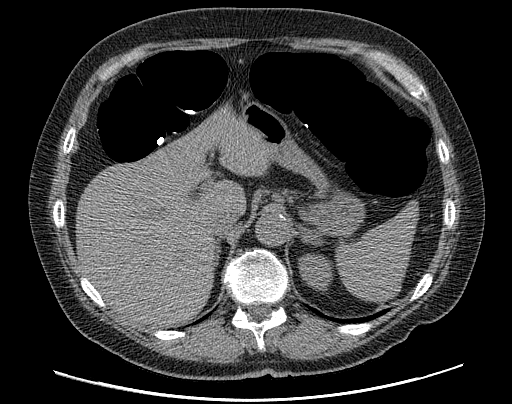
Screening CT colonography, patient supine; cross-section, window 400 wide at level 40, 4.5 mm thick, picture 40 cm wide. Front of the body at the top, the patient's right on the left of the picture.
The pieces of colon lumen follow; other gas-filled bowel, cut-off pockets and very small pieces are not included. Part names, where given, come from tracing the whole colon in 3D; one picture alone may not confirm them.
Positions are pixels; a box gives two corners and an outline is an SVG path.
The slice lies about 15 cm above the top of the iliac crests. The open lumen of the colon shows in 2 places.
Transverse colon, on the patient's right, at outline M171 52L217 55L226 68L221 90L203 108L189 104L183 108L171 101L187 117L182 129L168 126V131L162 121L164 135L156 139L150 151L132 160L113 158L104 147L98 125L101 106L110 102L117 83L125 77L134 76L145 90L139 67L152 57Z: 4.7 cm wide, gas, with bright residue at its wall. Splenic flexure running into the transverse colon, on the patient's left, at outline M271 53L322 54L347 62L362 75L364 82L391 100L396 114H403L405 121L392 142L394 148L402 145L412 121L424 123L429 137L423 147L425 171L418 185L400 195L364 190L348 172L349 160L334 153L294 106L284 112L262 100L253 90L251 71L260 57Z: 6.0 cm wide, filled with gas.